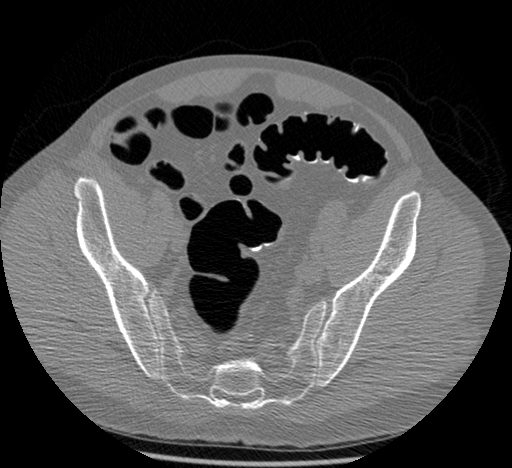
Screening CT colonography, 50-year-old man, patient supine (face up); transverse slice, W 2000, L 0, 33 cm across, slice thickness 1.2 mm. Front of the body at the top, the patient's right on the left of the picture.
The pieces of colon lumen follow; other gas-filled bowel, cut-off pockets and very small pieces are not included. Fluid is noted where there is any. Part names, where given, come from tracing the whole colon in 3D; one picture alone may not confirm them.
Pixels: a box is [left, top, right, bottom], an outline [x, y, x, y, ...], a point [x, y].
Level: about 8 cm below the top of the iliac crests. Colon lumen: 2 pieces.
1. Sigmoid colon near the rectum, near the midline: outline [234, 200, 250, 220, 251, 200, 278, 216, 281, 223, 275, 239, 267, 246, 253, 250, 240, 241, 236, 244, 239, 256, 253, 260, 258, 271, 238, 305, 233, 325, 219, 330, 199, 315, 190, 283, 195, 275, 224, 283, 230, 279, 220, 273, 195, 270, 190, 264, 188, 244, 193, 226, 219, 203]; 3.0 cm wide; a little fluid, tagged (840 HU), up to 6 mm deep, fluid at [251, 242, 271, 250].
2. Sigmoid colon, on the patient's left: outline [310, 114, 325, 116, 327, 125, 336, 118, 348, 121, 352, 135, 363, 129, 384, 151, 386, 161, 378, 173, 370, 174, 362, 183, 349, 181, 346, 175, 349, 167, 346, 164, 337, 167, 333, 155, 323, 159, 318, 149, 311, 160, 305, 158, 301, 149, 295, 154, 287, 153, 284, 156, 289, 162, 281, 164, 289, 171, 286, 175, 261, 169, 254, 151, 257, 146, 264, 152, 268, 149, 261, 138, 262, 132, 275, 125, 280, 135, 284, 132, 283, 122, 289, 117, 299, 117, 304, 123]; 2.4 cm wide; under 5% fluid, tagged bright, near 570 HU, up to 6 mm deep, fluid at [348, 174, 371, 183].